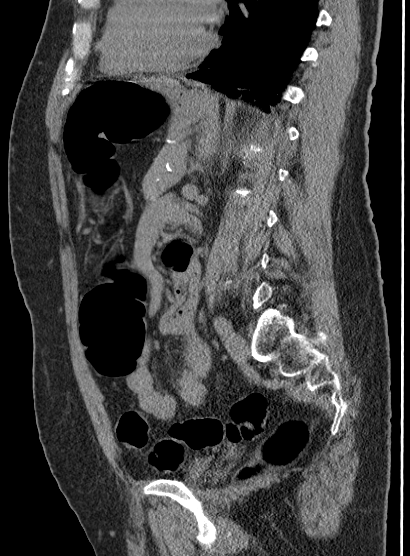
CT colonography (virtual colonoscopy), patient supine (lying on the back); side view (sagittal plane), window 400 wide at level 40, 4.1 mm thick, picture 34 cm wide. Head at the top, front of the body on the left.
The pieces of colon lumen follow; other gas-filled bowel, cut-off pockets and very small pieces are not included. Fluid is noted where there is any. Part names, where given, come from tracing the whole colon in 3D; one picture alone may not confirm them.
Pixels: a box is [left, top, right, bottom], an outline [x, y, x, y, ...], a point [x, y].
The plane lies 3 cm left of the midline. The open lumen of the colon shows in 8 places.
Splenic flexure running into the transverse colon at outline [105, 82, 133, 84, 158, 97, 165, 112, 161, 121, 141, 136, 122, 141, 109, 138, 104, 130, 96, 134, 97, 139, 110, 144, 112, 152, 106, 159, 115, 168, 113, 178, 100, 186, 89, 180, 88, 171, 76, 170, 64, 136, 69, 112, 80, 95]: 4.5 cm wide. Transverse colon at [80, 273, 143, 375]: 4.7 cm wide. Sigmoid colon at [117, 413, 146, 446]: 2.1 cm wide. Sigmoid colon at outline [166, 441, 171, 442, 175, 446, 181, 457, 175, 464, 173, 469, 170, 467, 162, 466, 160, 462, 160, 452, 156, 448, 157, 445, 162, 444]: 1.6 cm wide. Sigmoid colon at [172, 419, 220, 447]: 2.1 cm wide. Sigmoid colon at [228, 426, 239, 440]: 0.8 cm wide. Sigmoid colon at outline [254, 395, 260, 396, 264, 401, 264, 404, 261, 406, 262, 414, 259, 420, 257, 421, 259, 422, 258, 424, 255, 424, 246, 415, 242, 415, 238, 418, 232, 415, 232, 409, 234, 406, 245, 401, 250, 396]: 1.6 cm wide. Rectum at [268, 427, 301, 459]: 2.0 cm wide.